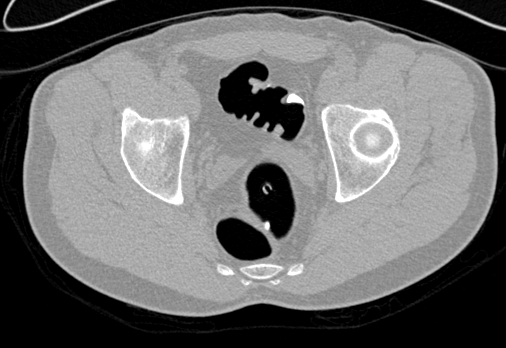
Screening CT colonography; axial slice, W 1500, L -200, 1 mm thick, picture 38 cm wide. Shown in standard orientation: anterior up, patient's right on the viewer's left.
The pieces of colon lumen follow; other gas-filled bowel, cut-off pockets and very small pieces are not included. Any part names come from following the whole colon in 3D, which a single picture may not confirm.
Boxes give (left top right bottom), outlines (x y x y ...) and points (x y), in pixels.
Position: prone (face down), as the fluid layers on the front side.
The slice lies about 12 cm below the top of the iliac crests. The open lumen of the colon shows in 3 places.
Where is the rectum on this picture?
Near the midline, (217 218 270 259), 2.5 cm wide, filled with gas; near the midline, (247 164 293 236), 3.1 cm wide, gas-filled; some tagged residue lies along the wall.
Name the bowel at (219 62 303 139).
Sigmoid colon, 2.4 cm wide, fluid fills about 5%, contrast-tagged, about 1610 HU, up to 9 mm deep, fluid at (286 94 303 105).